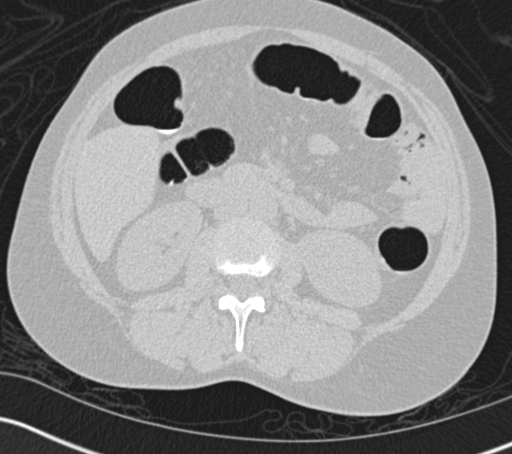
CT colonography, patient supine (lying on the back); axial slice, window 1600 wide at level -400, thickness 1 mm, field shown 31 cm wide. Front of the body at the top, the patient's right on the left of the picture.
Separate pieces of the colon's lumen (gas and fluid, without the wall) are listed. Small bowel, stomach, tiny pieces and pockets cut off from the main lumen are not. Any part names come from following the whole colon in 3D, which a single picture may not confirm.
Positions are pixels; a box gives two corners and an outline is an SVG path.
Height: about 5 cm above the top of the iliac crests. The open lumen of the colon shows in 6 places.
Transverse colon, on the patient's right, at x1=115 y1=67 x2=182 y2=133: 3.0 cm wide, a little fluid, tagged (430 HU), up to 4 mm deep, fluid at x1=153 y1=128 x2=176 y2=133. Right colic (hepatic) flexure, on the patient's right, at x1=160 y1=154 x2=185 y2=182: 1.2 cm wide, filled with gas. Right colic (hepatic) flexure, near the midline, at outline M209 129L225 132L231 139L230 144L233 145V149L227 158L220 163L213 164L207 161V167L203 171L193 174L176 147L181 141L195 139L198 133Z: 2.0 cm wide, filled with gas. Transverse colon, on the patient's left, at outline M283 44L309 48L328 56L340 72H346L358 81L354 94L340 103L332 97L304 96L297 85L289 92L262 81L255 71L257 57L266 47Z: 2.6 cm wide, gas only. Transverse colon, on the patient's left, at x1=366 y1=95 x2=400 y2=136: 1.8 cm wide, gas-filled, no fluid. Descending colon, on the patient's left, at x1=379 y1=228 x2=426 y2=269: 2.5 cm wide, no fluid.